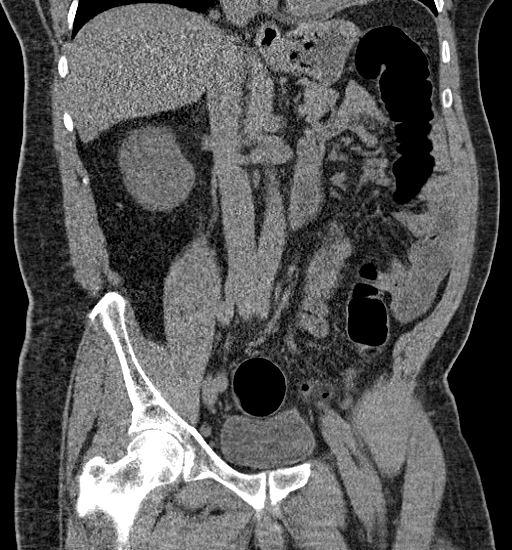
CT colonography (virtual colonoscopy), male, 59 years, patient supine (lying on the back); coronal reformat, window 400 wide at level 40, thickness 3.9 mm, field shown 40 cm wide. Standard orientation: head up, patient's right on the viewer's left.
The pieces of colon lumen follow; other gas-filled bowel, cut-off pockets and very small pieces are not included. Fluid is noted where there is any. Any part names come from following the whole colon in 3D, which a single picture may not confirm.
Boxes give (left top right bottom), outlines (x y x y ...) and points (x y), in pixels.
Colon lumen: 4 pieces.
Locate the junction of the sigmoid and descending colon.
On the patient's left, (349 299 385 344), 2.8 cm wide; on the patient's left, (357 286 375 293), 0.6 cm wide.
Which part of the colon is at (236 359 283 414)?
Rectosigmoid region, 3.5 cm wide.
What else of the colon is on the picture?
Descending colon running into the splenic flexure, on the patient's left, outline (385 28 402 33 422 53 427 72 423 80 430 86 430 118 424 122 428 127 423 137 431 162 420 183 409 192 402 190 402 180 395 172 395 165 406 155 400 150 404 142 398 131 406 121 393 116 382 95 381 80 389 69 387 60 379 62 373 76 359 71 357 65 362 40), 3.4 cm wide.